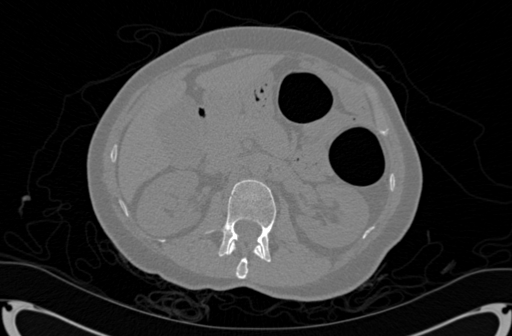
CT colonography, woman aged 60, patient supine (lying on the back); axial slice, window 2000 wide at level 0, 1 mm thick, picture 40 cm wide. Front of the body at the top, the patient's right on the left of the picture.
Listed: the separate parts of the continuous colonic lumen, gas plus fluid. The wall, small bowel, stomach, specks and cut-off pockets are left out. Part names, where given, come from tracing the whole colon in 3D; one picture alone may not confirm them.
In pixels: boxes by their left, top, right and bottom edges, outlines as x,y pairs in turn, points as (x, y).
Level: about 9 cm above the iliac crests. Colon lumen: 2 pieces.
Transverse colon, on the patient's left, at (l=279, t=73, r=332, b=122): 3.8 cm wide, no fluid. Descending colon, on the patient's left, at (l=329, t=127, r=383, b=185): 4.0 cm wide, gas-filled, no fluid.